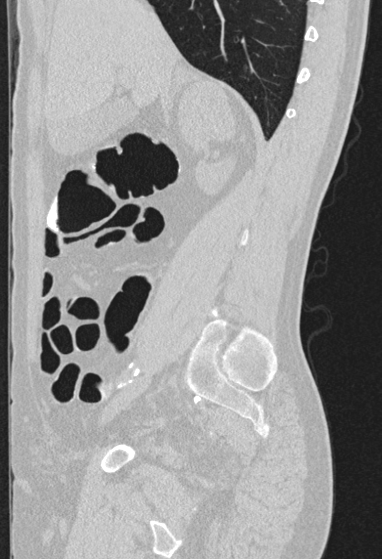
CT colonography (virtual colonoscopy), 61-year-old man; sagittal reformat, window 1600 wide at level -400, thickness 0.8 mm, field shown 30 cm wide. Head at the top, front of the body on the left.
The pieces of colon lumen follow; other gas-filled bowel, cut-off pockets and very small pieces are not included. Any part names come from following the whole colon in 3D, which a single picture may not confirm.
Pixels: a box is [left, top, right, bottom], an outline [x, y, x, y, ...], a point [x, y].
The fluid lies against the anterior wall of the bowel, so the patient is prone.
The plane lies 4 cm right of the midline. The open lumen of the colon shows in 2 places.
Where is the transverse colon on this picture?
Outline [71, 171, 85, 174, 85, 182, 100, 189, 115, 206, 108, 215, 78, 230, 55, 230, 49, 226, 47, 216, 54, 198, 59, 196, 61, 184], 3.4 cm wide, fluid fills about 10%, tagged bright, near 690 HU, up to 11 mm deep, fluid at [47, 198, 60, 230]; transverse colon running into the hepatic flexure, [96, 133, 177, 198], 3.5 cm wide, gas-filled, no fluid.